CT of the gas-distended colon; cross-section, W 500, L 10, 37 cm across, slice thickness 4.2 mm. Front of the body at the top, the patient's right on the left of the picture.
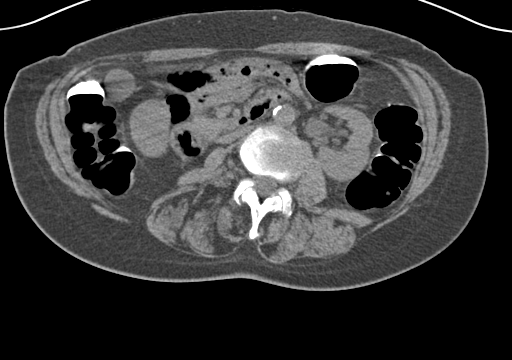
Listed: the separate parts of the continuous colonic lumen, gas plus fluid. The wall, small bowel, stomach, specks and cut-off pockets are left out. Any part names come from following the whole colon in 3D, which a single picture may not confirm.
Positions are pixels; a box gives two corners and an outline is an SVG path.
The fluid lies against the front wall of the bowel, so the patient is prone (lying on the front).
The slice lies about 5 cm above the top of the iliac crests. The open lumen of the colon shows in 9 places.
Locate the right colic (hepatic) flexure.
On the patient's right, outline M88 82L98 84L102 91L100 105L103 108L112 109L114 114L109 120L102 116H97L91 121L81 117L77 120V130H73L67 122V117L72 113L69 92L78 84Z, 2.2 cm wide, fluid fills about 30%, tagged (1370 HU), up to 12 mm deep, fluid at x1=69 y1=82 x2=102 y2=97; on the patient's right, x1=72 y1=134 x2=92 y2=147, 0.9 cm wide, gas-filled, no fluid; on the patient's right, x1=75 y1=149 x2=94 y2=165, 1.0 cm wide, filled with gas; right colic (hepatic) flexure running into the ascending colon, on the patient's right, outline M122 147L129 150L134 161L128 171L127 185L117 192H113L105 186L96 185L94 183V178L114 163L117 155L120 153L119 149Z, 1.8 cm wide, 5% of it is fluid, tagged (590 HU), up to 4 mm deep, fluid at x1=119 y1=147 x2=129 y2=152; on the patient's right, x1=99 y1=140 x2=117 y2=153, 0.8 cm wide, no fluid; on the patient's right, x1=100 y1=127 x2=113 y2=137, 0.7 cm wide, gas only.
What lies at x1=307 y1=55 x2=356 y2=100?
Transverse colon near the splenic flexure, 2.9 cm wide, fluid fills about 20%, contrast-tagged, about 1600 HU, up to 9 mm deep, fluid at x1=315 y1=55 x2=354 y2=66.
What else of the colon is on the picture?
Descending colon, on the patient's left, outline M379 157H384L401 170L409 172L407 182L402 187L399 184L396 185L399 192L395 197L392 190L387 187L383 196L389 199V202L385 204L364 208L352 204L347 197L348 187L362 174L376 180L379 179L381 175L373 165L374 160Z, 2.2 cm wide, gas only.
Descending colon near the splenic flexure, on the patient's left, x1=375 y1=107 x2=421 y2=165, 2.4 cm wide, filled with gas.
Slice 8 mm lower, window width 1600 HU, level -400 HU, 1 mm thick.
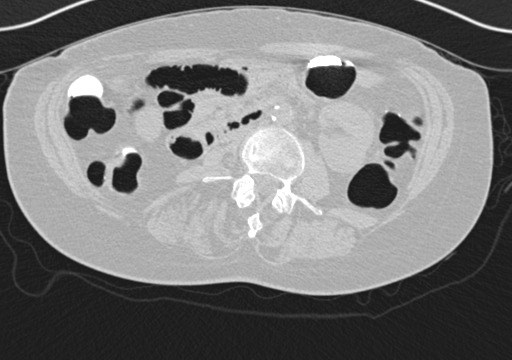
The open lumen of the colon shows in 6 places.
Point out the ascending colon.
On the patient's right, x1=88 y1=162 x2=104 y2=185, 1.1 cm wide, gas only; on the patient's right, outline M127 147L136 151V154L140 158V164L135 172L136 186L132 190L123 191L118 190L113 185V175L115 168H121L128 159L126 154L123 156L122 155V149Z, 1.7 cm wide, 10% of it is fluid, contrast-tagged, about 490 HU, up to 7 mm deep, fluid at x1=122 y1=147 x2=136 y2=156.
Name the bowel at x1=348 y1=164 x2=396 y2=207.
Descending colon, 2.7 cm wide, filled with gas.
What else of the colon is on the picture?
Right colic (hepatic) flexure, on the patient's right, outline M86 74L93 76L99 82L98 101L103 108L113 110L114 121L107 130L102 132L89 127L84 136L76 139L67 132L65 127V118L70 115L69 88L76 79Z, 2.4 cm wide, about 30% fluid, tagged bright, near 770 HU, up to 19 mm deep, fluid at x1=69 y1=74 x2=100 y2=99.
Transverse colon near the splenic flexure, on the patient's left, x1=306 y1=56 x2=354 y2=97, 2.9 cm wide, about 25% fluid, contrast-tagged, about 2240 HU, up to 10 mm deep, fluid at x1=309 y1=56 x2=352 y2=69.
Descending colon near the splenic flexure, on the patient's left, outline M389 113L396 115L419 135L416 139L410 138L407 140L408 147L412 149H406L396 157L386 154L385 149L397 146L400 141L394 139L383 142L380 139V133L385 123V117Z, 1.6 cm wide, no fluid.
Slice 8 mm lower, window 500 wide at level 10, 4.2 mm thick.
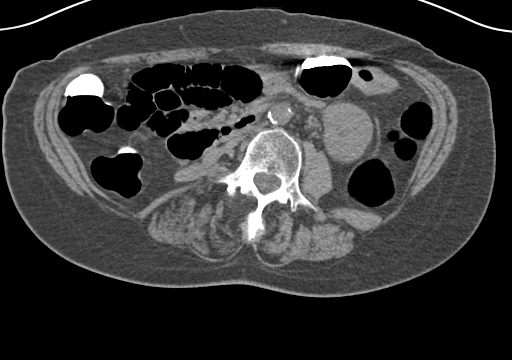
6 separate pieces of colon lumen.
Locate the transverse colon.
On the patient's right, x1=59 y1=74 x2=112 y2=134, 2.6 cm wide, 30% of it is fluid, tagged (780 HU), up to 19 mm deep, fluid at x1=67 y1=74 x2=101 y2=99; on the patient's left, x1=301 y1=57 x2=350 y2=96, 2.6 cm wide, fluid fills about 30%, tagged bright, near 2350 HU, up to 10 mm deep, fluid at x1=303 y1=57 x2=349 y2=70.
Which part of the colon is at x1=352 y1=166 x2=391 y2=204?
Descending colon, 2.3 cm wide, no fluid.
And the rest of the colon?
Ascending colon near the right colic (hepatic) flexure, on the patient's right, x1=92 y1=148 x2=140 y2=195, 2.2 cm wide, 5% of it is fluid, tagged bright, near 540 HU, up to 6 mm deep, fluid at x1=119 y1=148 x2=135 y2=155.
Junction of the sigmoid and descending colon, on the patient's left, x1=398 y1=142 x2=412 y2=155, 0.9 cm wide, gas only.
Sigmoid colon near the descending colon, on the patient's left, x1=402 y1=104 x2=430 y2=137, 2.0 cm wide, filled with gas.